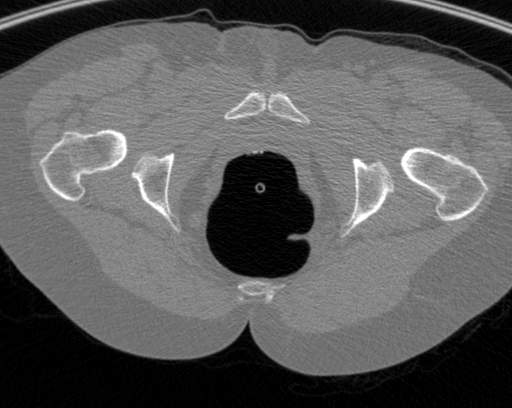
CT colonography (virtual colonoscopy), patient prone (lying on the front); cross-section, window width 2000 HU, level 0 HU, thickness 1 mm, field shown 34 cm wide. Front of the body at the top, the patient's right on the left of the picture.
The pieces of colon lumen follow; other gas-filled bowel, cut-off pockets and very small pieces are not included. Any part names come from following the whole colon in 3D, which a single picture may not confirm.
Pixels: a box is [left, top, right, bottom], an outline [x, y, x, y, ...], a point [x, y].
The slice lies about 15 cm below the iliac crests. One piece of colon lumen.
| Part | Side | Place | Width | Content |
| --- | --- | --- | --- | --- |
| rectum | near the midline | [207, 152, 313, 277] | 5.3 cm | no fluid |